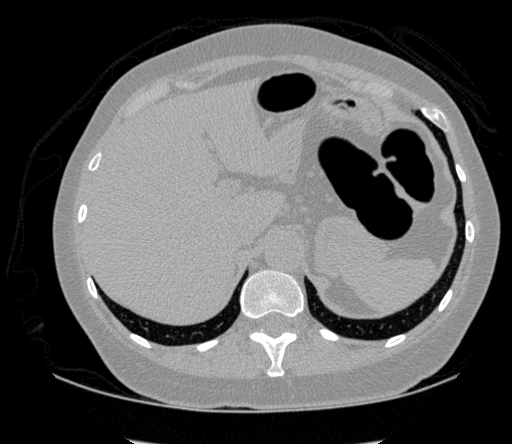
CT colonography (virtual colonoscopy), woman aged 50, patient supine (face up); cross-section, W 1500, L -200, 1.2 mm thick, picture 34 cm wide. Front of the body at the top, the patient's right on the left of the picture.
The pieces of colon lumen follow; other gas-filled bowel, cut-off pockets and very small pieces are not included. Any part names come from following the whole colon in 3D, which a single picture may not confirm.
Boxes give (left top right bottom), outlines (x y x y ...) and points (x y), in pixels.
Level: about 15 cm above the top of the iliac crests. 3 separate pieces of colon lumen.
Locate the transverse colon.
Near the midline, (258 73 314 111), 2.3 cm wide, no fluid.
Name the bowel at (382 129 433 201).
Splenic flexure, 2.4 cm wide, gas-filled, no fluid.
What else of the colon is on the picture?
Descending colon running into the splenic flexure, on the patient's left, outline (330 138 342 139 373 159 376 167 371 171 372 176 383 174 392 184 394 194 410 208 410 225 400 236 390 239 373 234 361 222 356 210 346 205 336 192 319 159 320 146), 2.9 cm wide, filled with gas.